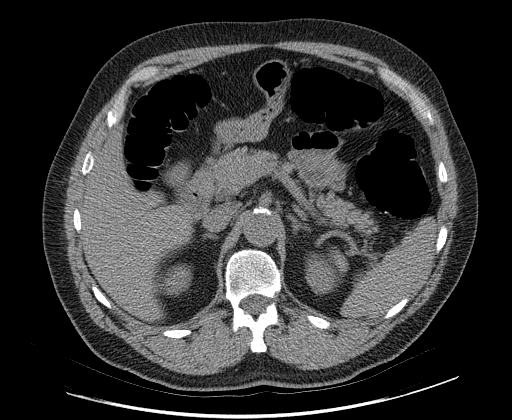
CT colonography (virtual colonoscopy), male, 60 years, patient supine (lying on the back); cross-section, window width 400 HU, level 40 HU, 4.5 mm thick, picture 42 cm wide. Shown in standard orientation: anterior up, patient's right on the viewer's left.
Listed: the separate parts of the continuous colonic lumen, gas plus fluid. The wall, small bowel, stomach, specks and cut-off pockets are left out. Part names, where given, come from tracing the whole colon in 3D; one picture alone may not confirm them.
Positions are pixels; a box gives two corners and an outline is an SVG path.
The slice lies about 12 cm above the top of the iliac crests. 5 separate pieces of colon lumen.
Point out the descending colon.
On the patient's left, outline M400 135L411 140L414 151L413 156L403 159L410 168L418 169L426 187L419 197L420 201L427 197L426 206L411 217L382 210L379 200L373 203L368 199L366 192L369 187H362L357 176L364 157H370L381 144Z, 3.8 cm wide, gas-filled, no fluid.
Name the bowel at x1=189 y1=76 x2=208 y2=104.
Transverse colon near the hepatic flexure, 1.1 cm wide, gas only.
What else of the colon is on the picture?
Hepatic flexure, on the patient's right, outline M178 76L184 78L193 103V113L190 116L186 110L182 111L186 120L183 128L174 127L171 117L167 119L169 125L164 124L163 127L169 130L164 132L168 142L160 148L163 153L159 163L130 160L126 153L127 138L146 141L128 131L131 120L145 121L134 112L135 106L143 97L148 98L159 83L168 81L173 87V79Z, 2.7 cm wide, gas-filled, no fluid.
Hepatic flexure, on the patient's right, x1=129 y1=166 x2=156 y2=178, 0.9 cm wide, no fluid.
Transverse colon near the splenic flexure, on the patient's left, x1=293 y1=68 x2=381 y2=129, 3.2 cm wide, no fluid.